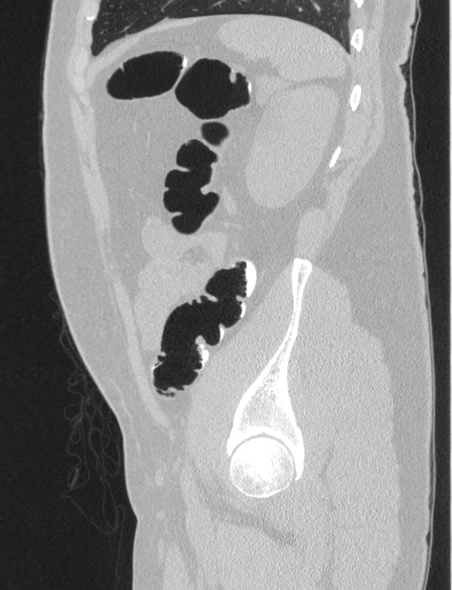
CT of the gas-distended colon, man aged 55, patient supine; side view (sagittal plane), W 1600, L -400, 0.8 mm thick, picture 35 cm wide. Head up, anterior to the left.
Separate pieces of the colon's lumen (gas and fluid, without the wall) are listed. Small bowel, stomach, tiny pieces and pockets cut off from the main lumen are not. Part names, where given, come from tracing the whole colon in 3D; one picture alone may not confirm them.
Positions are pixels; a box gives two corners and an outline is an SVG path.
The plane lies 9 cm left of the midline. The open lumen of the colon shows in 5 places.
1. Transverse colon: x1=108 y1=52 x2=181 y2=98; 3.1 cm wide; no fluid.
2. Sigmoid colon near the descending colon: outline M248 262L253 265L255 276L250 294L240 296L238 303L243 312L234 323L217 325L215 344L208 343L202 334L194 338L193 346L203 345L208 354L203 366L192 369L196 374L191 382L181 384L182 388L158 387L154 372L163 363L158 356L167 354L162 342L170 315L177 307L192 305L194 300L201 304V296L216 303L218 297L206 289L211 278L221 270Z; 2.6 cm wide; fluid fills about 10%, tagged bright, near 730 HU, fluid at x1=235 y1=262 x2=255 y2=314 and x1=196 y1=345 x2=208 y2=366.
3. Descending colon: outline M192 140L200 142L215 155L209 164L208 181L200 186L199 191L202 195L215 194L217 201L196 229L186 233L179 231L172 220L183 213L179 210L170 211L165 205L164 196L170 188L165 184L171 171L191 170L177 163V155L182 145L186 146Z; 2.5 cm wide; gas only.
4. Left colic (splenic) flexure: x1=176 y1=59 x2=250 y2=118; 3.9 cm wide; a trace of fluid.
5. Descending colon near the left colic (splenic) flexure: x1=202 y1=123 x2=226 y2=143; 1.4 cm wide; no fluid.